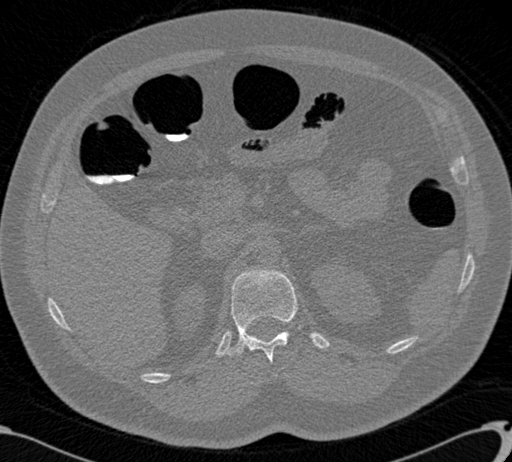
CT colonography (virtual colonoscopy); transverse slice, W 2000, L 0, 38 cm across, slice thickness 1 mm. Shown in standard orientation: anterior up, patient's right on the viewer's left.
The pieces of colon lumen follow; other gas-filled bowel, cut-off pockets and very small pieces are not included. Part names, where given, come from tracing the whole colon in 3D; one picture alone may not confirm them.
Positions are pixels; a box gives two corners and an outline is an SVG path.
Position: supine (lying on the back), as the fluid layers on the posterior side.
Height: about 14 cm above the top of the iliac crests. Colon lumen: 4 pieces.
Ascending colon near the hepatic flexure, on the patient's right, at x1=81 y1=115 x2=150 y2=183: 3.9 cm wide, about 10% fluid, tagged bright, near 930 HU, up to 8 mm deep, fluid at x1=86 y1=173 x2=133 y2=183. Transverse colon near the hepatic flexure, on the patient's right, at x1=133 y1=74 x2=201 y2=140: 4.0 cm wide, fluid fills about 5%, contrast-tagged, about 1620 HU, up to 7 mm deep, fluid at x1=165 y1=132 x2=187 y2=140. Transverse colon, near the midline, at x1=233 y1=65 x2=298 y2=129: 4.3 cm wide, no fluid. Descending colon, on the patient's left, at x1=410 y1=179 x2=454 y2=226: 2.8 cm wide, no fluid.